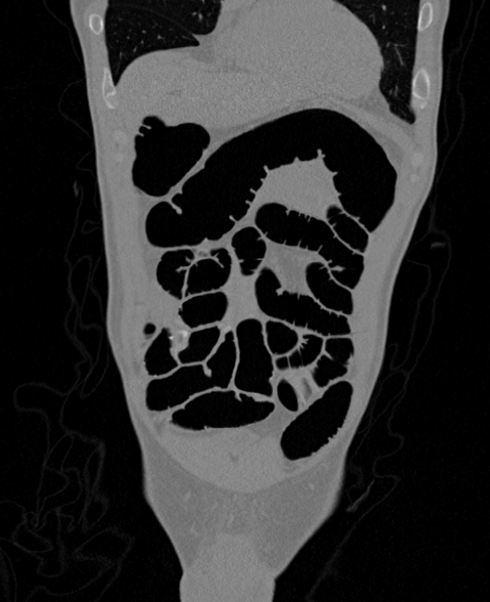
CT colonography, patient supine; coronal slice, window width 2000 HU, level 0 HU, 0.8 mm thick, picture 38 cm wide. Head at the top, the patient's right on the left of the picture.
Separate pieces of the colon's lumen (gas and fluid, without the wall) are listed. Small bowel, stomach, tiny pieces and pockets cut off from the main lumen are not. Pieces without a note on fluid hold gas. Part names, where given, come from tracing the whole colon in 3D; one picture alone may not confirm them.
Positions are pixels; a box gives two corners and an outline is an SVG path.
The open lumen of the colon shows in 3 places.
1. Transverse colon, on the patient's right: x1=133 y1=117 x2=209 y2=196; 4.3 cm wide.
2. Transverse colon, across the midline: outline M316 109L335 112L357 124L380 146L395 172L392 202L373 229L369 230L358 215L344 208L339 198L342 193L333 179L338 172L328 168L326 155L318 147L317 155L308 160L295 156L291 162L273 168L264 164L261 184L248 189L254 196L251 201H244L248 205L245 213L238 219L229 214L234 223L219 238L204 237L191 245L159 246L150 242L146 221L151 209L165 202L180 215L183 211L172 199L183 193L185 182L202 170L224 143L282 117Z; 4.4 cm wide.
3. Sigmoid colon, on the patient's left: outline M339 382H346L351 387L341 426L309 455L288 458L281 445L286 428L316 400L322 398L331 386Z; 2.8 cm wide.